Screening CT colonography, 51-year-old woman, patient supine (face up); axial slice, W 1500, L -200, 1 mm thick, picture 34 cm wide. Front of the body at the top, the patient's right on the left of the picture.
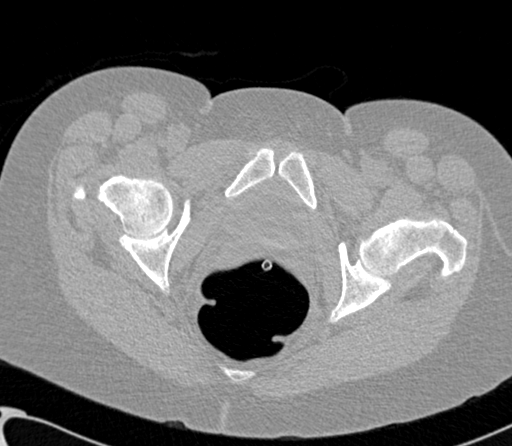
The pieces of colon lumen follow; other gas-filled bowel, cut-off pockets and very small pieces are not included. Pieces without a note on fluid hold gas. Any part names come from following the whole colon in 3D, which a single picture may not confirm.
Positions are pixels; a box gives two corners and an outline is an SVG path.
The slice lies about 14 cm below the iliac crests. The open lumen of the colon shows in one place.
1. Colon, across the midline: x1=198 y1=261 x2=308 y2=359; 4.8 cm wide.
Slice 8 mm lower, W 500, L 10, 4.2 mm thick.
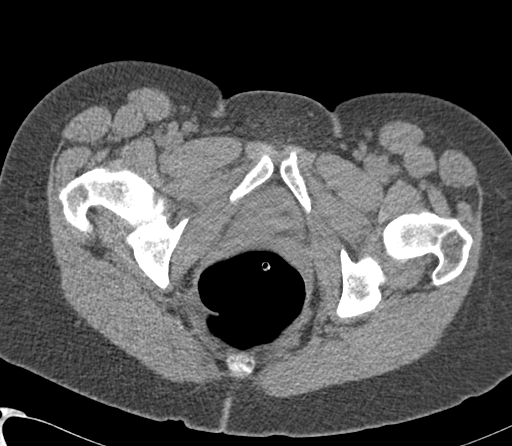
One piece of colon lumen.
1. Rectum, across the midline: x1=199 y1=254 x2=303 y2=346; 5.3 cm wide.
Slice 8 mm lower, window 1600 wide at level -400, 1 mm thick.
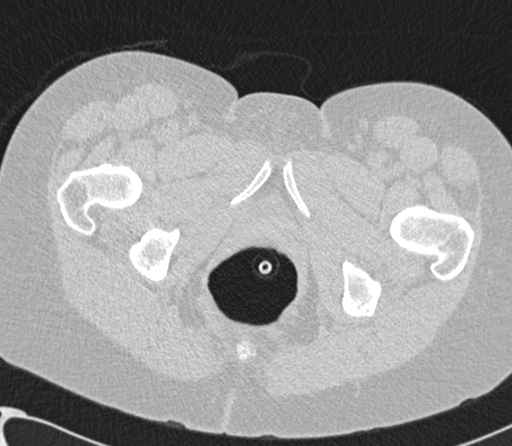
Colon lumen: one piece.
1. Rectum, near the midline: x1=208 y1=248 x2=296 y2=324; 4.9 cm wide.